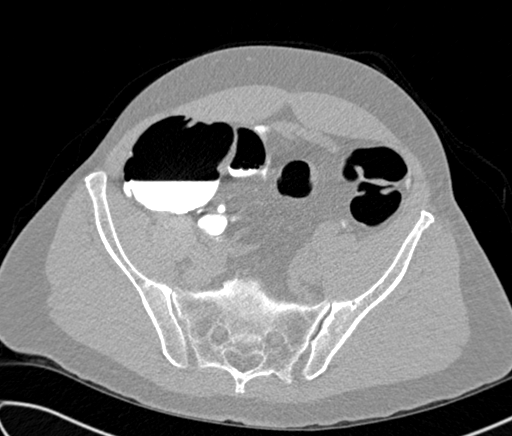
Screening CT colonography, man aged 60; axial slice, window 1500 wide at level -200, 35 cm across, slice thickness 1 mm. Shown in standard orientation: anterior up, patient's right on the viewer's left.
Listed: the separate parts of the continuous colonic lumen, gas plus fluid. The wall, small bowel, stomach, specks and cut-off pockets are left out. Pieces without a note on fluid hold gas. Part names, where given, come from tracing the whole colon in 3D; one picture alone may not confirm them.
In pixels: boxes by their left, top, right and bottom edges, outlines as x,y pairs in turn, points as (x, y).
The fluid lies against the back wall of the bowel, so the patient is supine.
The slice lies about 7 cm below the iliac crests. The open lumen of the colon shows in 4 places.
Cecum, on the patient's right, at (l=124, t=116, r=232, b=213): 5.7 cm wide, fluid fills about 30%, tagged bright, near 1560 HU, up to 25 mm deep, fluid at (l=124, t=178, r=218, b=213). Sigmoid colon, on the patient's left, at (l=278, t=161, r=310, b=196): 1.8 cm wide. Sigmoid colon, on the patient's left, at (l=343, t=147, r=406, b=180): 2.1 cm wide. Junction of the sigmoid and descending colon, on the patient's left, at outline (363,182,384,187,378,191,382,195,388,195,394,191,400,194,400,200,395,210,376,224,371,225,356,219,351,211,352,200,366,193,364,189,358,190,359,185): 2.2 cm wide.